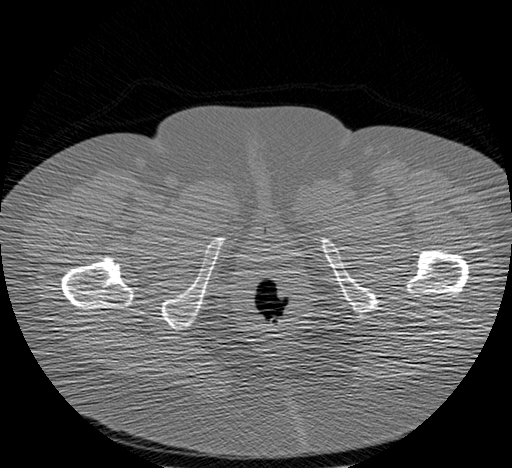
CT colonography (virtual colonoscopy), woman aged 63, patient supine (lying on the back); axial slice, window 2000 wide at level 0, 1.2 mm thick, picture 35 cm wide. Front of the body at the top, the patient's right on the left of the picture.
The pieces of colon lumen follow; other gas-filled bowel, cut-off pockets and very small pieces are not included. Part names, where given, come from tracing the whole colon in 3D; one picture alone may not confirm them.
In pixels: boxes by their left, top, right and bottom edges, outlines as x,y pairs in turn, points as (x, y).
The slice lies about 20 cm below the iliac crests. 2 separate pieces of colon lumen.
| Part | Place | Width | Content |
| --- | --- | --- | --- |
| rectum | outline (268,280,275,284,273,287,276,289,275,291,263,292,259,294,275,294,279,300,263,300,263,302,256,303,255,301,260,300,255,298,256,295,261,292,257,289,262,288,257,286,259,286,261,284,260,283,266,282) | 0.8 cm | gas, with bright residue at its wall |
| rectum | (l=256, t=299, r=287, b=318) | 0.5 cm | gas, with bright residue at its wall |